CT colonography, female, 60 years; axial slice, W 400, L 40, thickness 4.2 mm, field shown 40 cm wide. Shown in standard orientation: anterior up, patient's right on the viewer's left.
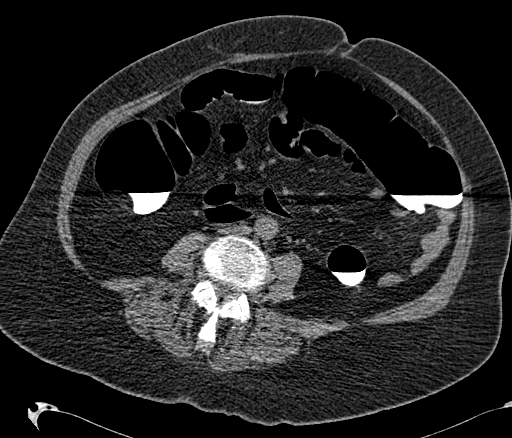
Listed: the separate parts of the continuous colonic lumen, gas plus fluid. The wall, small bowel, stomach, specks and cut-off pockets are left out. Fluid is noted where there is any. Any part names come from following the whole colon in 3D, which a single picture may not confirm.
Pixels: a box is [left, top, right, bottom], an outline [x, y, x, y, ...], a point [x, y].
Position: supine (face up), as the fluid layers on the back side.
Height: about 3 cm above the iliac crests. The open lumen of the colon shows in 5 places.
Ascending colon, on the patient's right, at [96, 123, 172, 213]: 5.1 cm wide, about 20% fluid, tagged (1020 HU), up to 20 mm deep, fluid at [106, 189, 168, 213]. Ascending colon near the cecum, on the patient's right, at outline [162, 123, 167, 126, 177, 137, 188, 154, 188, 165, 182, 172, 177, 170, 167, 150, 159, 126]: 1.4 cm wide. Cecum-ascending junction, on the patient's right, at [178, 114, 206, 151]: 1.9 cm wide. Transverse colon, on the patient's left, at outline [298, 69, 313, 72, 312, 85, 320, 73, 356, 85, 361, 95, 367, 92, 369, 99, 375, 98, 392, 110, 381, 131, 399, 119, 425, 142, 427, 151, 436, 148, 447, 154, 457, 171, 459, 201, 450, 206, 426, 202, 418, 211, 396, 199, 344, 136, 286, 100, 285, 79]: 4.5 cm wide, fluid fills about 10%, contrast-tagged, about 910 HU, up to 16 mm deep, fluid at [393, 192, 461, 211]. Descending colon, on the patient's left, at [329, 247, 364, 284]: 2.5 cm wide, about 30% fluid, tagged (890 HU), up to 12 mm deep, fluid at [333, 269, 364, 284].